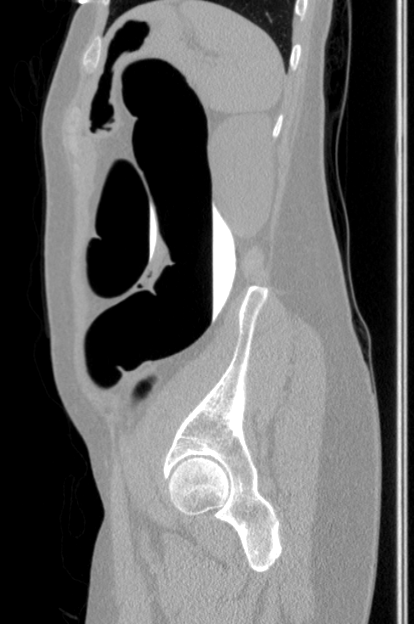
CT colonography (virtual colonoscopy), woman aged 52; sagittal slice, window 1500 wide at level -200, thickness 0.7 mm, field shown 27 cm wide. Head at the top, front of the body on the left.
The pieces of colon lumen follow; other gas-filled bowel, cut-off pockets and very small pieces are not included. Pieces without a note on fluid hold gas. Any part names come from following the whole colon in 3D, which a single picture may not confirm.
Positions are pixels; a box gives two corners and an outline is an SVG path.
The fluid lies against the back wall of the bowel, so the patient is supine (lying on the back).
The plane lies 8 cm left of the midline. Colon lumen: 2 pieces.
| Part | Place | Width | Content |
| --- | --- | --- | --- |
| descending colon near the sigmoid colon | outline M143 60H160L176 69L202 108L206 162L215 189L210 201L231 231L235 271L228 296L215 319L193 342L165 357L142 360L129 370L116 365L120 376L112 385L102 386L93 379L87 364L86 337L93 322L135 293L147 291L156 296L155 283L166 266L176 263L161 233L157 207L135 156L133 131L138 117L126 106L123 96L125 69Z | 4.8 cm | 10% of it is fluid, tagged (810 HU), up to 17 mm deep, fluid at x1=210 y1=202 x2=235 y2=319 |
| transverse colon | x1=87 y1=161 x2=155 y2=297 | 3.7 cm | about 5% fluid, contrast-tagged, about 760 HU, up to 5 mm deep, fluid at x1=148 y1=208 x2=155 y2=258 |